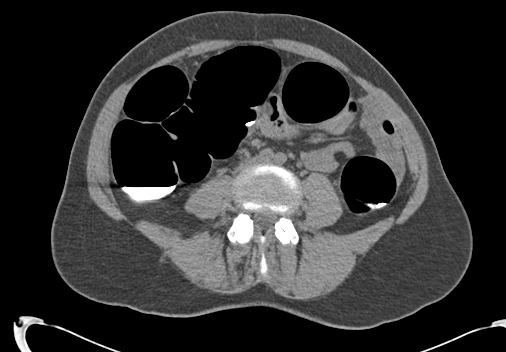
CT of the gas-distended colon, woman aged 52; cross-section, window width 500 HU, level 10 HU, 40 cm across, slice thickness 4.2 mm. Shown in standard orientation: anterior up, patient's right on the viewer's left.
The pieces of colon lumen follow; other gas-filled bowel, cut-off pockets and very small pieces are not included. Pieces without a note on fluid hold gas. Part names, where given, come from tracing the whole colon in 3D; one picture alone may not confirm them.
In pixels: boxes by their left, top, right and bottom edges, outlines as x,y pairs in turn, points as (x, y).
Position: supine, as the fluid layers on the back side.
The slice lies at the iliac crests. The open lumen of the colon shows in 4 places.
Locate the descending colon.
On the patient's left, (l=342, t=157, r=394, b=201), 3.1 cm wide, gas, with bright residue at its wall.
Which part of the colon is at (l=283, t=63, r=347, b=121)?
Transverse colon, 4.5 cm wide.
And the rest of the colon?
Ascending colon near the cecum, on the patient's right, outline (242,47,272,52,278,60,278,72,262,100,248,106,254,118,243,124,245,132,232,152,216,157,207,150,208,169,195,181,181,177,173,157,169,173,176,180,169,192,152,200,130,195,115,174,112,142,116,127,131,121,138,124,138,131,143,131,145,125,156,124,170,140,179,140,180,136,163,123,183,107,195,115,187,101,194,100,191,94,194,84,200,83,197,76,202,66), 4.6 cm wide, 5% of it is fluid, contrast-tagged, about 820 HU, up to 13 mm deep, fluid at (l=123, t=184, r=173, b=200).
Transverse colon, on the patient's right, (l=125, t=67, r=186, b=120), 3.4 cm wide.